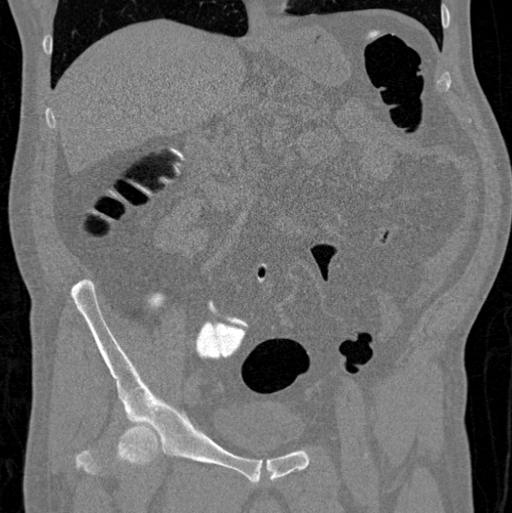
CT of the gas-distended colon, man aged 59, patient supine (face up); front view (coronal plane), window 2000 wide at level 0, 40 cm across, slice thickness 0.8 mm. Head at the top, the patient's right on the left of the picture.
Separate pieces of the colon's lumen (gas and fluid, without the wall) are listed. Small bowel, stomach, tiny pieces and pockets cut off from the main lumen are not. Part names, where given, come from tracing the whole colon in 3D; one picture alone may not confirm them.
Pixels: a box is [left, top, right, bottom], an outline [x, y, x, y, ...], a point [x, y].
Colon lumen: 8 pieces.
| Part | Side | Place | Width | Content |
| --- | --- | --- | --- | --- |
| ascending colon | on the patient's right | [87, 217, 106, 233] | 1.0 cm | gas only |
| ascending colon near the right colic (hepatic) flexure | on the patient's right | [96, 198, 123, 218] | 1.3 cm | gas-filled, no fluid |
| right colic (hepatic) flexure running into the ascending colon | on the patient's right | outline [159, 149, 178, 149, 182, 154, 176, 177, 172, 181, 164, 181, 156, 192, 143, 192, 142, 194, 147, 198, 146, 201, 133, 204, 119, 192, 115, 185, 118, 180, 125, 180, 136, 162] | 2.7 cm | 5% of it is fluid, tagged (420 HU), fluid at [152, 149, 182, 156] |
| ascending colon | on the patient's right | [152, 294, 161, 305] | 0.6 cm | fluid-filled, almost no gas, tagged bright, near 500 HU |
| cecum | on the patient's right | [195, 322, 245, 358] | 2.8 cm | filled with fluid, tagged (970 HU) |
| upper rectum or lowest sigmoid colon | near the midline | [242, 339, 308, 392] | 3.9 cm | no fluid |
| sigmoid colon | on the patient's left | outline [363, 333, 368, 334, 370, 337, 370, 340, 367, 342, 367, 344, 371, 350, 371, 355, 365, 361, 365, 363, 353, 363, 352, 365, 357, 370, 355, 372, 350, 372, 346, 367, 347, 356, 341, 352, 340, 346, 342, 343, 348, 340, 355, 342, 359, 338, 358, 335] | 1.7 cm | filled with gas |
| descending colon running into the splenic flexure | on the patient's left | outline [388, 34, 415, 51, 420, 60, 419, 70, 415, 72, 422, 79, 418, 97, 420, 119, 412, 131, 407, 131, 409, 126, 398, 126, 393, 121, 390, 110, 400, 104, 384, 101, 381, 91, 387, 87, 374, 85, 366, 69, 366, 47] | 3.7 cm | filled with gas |